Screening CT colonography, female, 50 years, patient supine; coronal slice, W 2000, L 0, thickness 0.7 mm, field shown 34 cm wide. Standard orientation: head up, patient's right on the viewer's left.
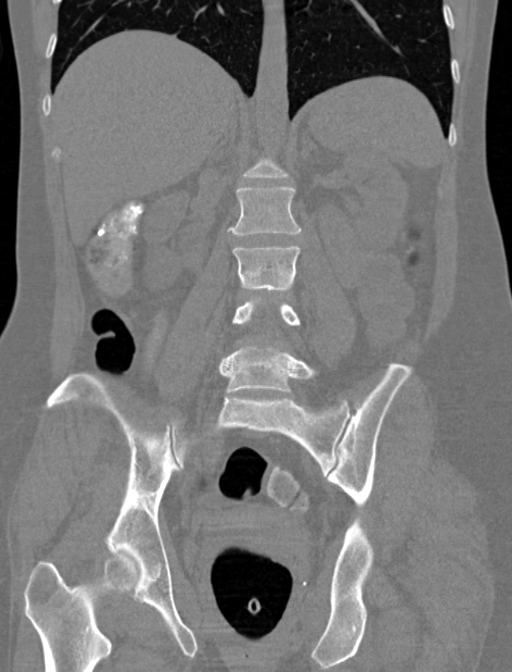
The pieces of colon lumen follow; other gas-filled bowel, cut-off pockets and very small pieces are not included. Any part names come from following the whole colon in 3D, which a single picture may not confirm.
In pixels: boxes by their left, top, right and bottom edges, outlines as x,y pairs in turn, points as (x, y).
4 separate pieces of colon lumen.
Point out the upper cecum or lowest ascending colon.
On the patient's right, outline (129,202,139,203,143,209,131,255,135,274,123,295,109,296,101,292,92,280,87,266,88,258,94,255,96,260,101,260,107,251,105,248,92,250,90,239,110,212), 2.5 cm wide, filled with fluid, contrast-tagged, about 210 HU.
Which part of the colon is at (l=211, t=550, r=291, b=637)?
Rectum, 4.7 cm wide, no fluid.
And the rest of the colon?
Sigmoid colon, near the midline, (l=219, t=448, r=266, b=498), 2.4 cm wide, filled with gas.
Sigmoid colon, near the midline, outline (283,473,287,473,288,477,296,482,300,489,305,493,307,497,307,507,305,510,291,511,286,507,278,507,268,495,267,488,270,482,274,482,276,484,277,482,284,482,286,480,286,476,283,475), 1.8 cm wide, fluid-filled, almost no gas, about 140 HU.